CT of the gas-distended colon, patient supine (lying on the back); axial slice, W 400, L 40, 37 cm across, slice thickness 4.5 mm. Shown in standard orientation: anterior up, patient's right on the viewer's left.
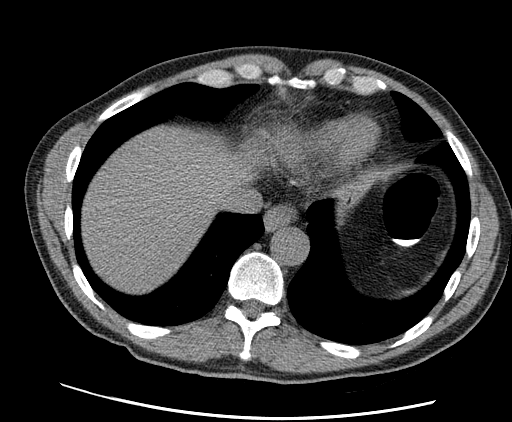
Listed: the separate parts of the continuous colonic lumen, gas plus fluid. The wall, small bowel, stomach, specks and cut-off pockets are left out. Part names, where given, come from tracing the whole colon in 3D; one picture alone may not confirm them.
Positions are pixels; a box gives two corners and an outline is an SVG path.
Height: about 20 cm above the iliac crests. One piece of colon lumen.
1. Splenic flexure, on the patient's left: x1=386 y1=175 x2=437 y2=244; 3.3 cm wide; 5% of it is fluid, contrast-tagged, about 920 HU, up to 6 mm deep, fluid at x1=395 y1=237 x2=416 y2=244.